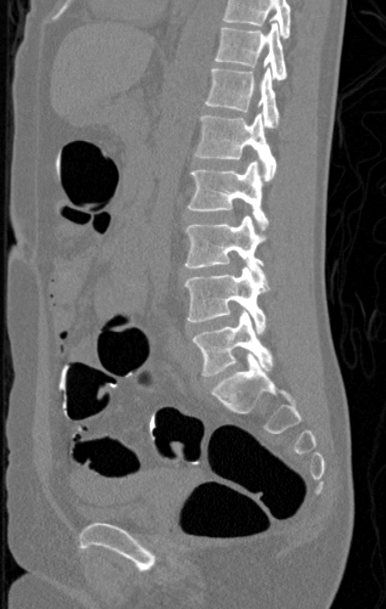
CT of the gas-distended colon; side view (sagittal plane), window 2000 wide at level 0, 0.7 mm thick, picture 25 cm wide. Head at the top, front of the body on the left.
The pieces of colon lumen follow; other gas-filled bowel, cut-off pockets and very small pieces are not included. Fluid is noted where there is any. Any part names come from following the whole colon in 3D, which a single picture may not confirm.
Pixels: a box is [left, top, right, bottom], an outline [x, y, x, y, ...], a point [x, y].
The fluid lies against the anterior wall of the bowel, so the patient is prone (face down).
The plane lies in the midline. 7 separate pieces of colon lumen.
Transverse colon at [56, 141, 117, 209]: 3.3 cm wide, 5% of it is fluid, contrast-tagged, about 470 HU, up to 4 mm deep, fluid at [56, 152, 61, 178]. Sigmoid colon at [60, 363, 115, 418]: 2.5 cm wide, 15% of it is fluid, contrast-tagged, about 600 HU, up to 7 mm deep, fluid at [60, 366, 70, 412]. Sigmoid colon at [73, 438, 139, 476]: 2.3 cm wide. Sigmoid colon at [98, 316, 148, 375]: 2.7 cm wide. Sigmoid colon at outline [166, 407, 173, 408, 181, 415, 198, 419, 201, 422, 203, 432, 199, 441, 199, 455, 195, 460, 186, 458, 185, 444, 180, 440, 169, 441, 168, 445, 174, 456, 166, 456, 159, 450, 155, 441, 156, 436, 150, 431, 149, 425, 151, 417]: 2.1 cm wide, 5% of it is fluid, tagged bright, near 980 HU, up to 5 mm deep, fluid at [149, 416, 156, 431]. Rectum at [181, 483, 268, 536]: 3.5 cm wide. Upper rectum or lowest sigmoid colon at outline [224, 425, 233, 425, 252, 436, 303, 481, 302, 501, 290, 516, 275, 517, 261, 499, 264, 494, 261, 490, 255, 493, 212, 469, 209, 442, 215, 430]: 3.3 cm wide.